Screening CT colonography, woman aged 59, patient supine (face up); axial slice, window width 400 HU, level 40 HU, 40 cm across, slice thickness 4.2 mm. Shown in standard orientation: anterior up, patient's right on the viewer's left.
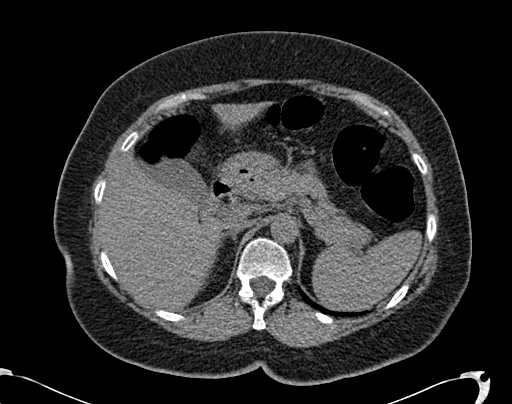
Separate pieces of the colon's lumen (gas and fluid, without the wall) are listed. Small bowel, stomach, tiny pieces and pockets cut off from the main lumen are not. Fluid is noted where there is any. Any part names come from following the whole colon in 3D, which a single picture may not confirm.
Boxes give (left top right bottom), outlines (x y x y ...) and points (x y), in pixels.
Level: about 17 cm above the top of the iliac crests. 4 separate pieces of colon lumen.
1. Right colic (hepatic) flexure, on the patient's right: (152 118 194 154); 2.1 cm wide.
2. Transverse colon, on the patient's left: (282 98 319 127); 2.2 cm wide.
3. Left colic (splenic) flexure running into the transverse colon, on the patient's left: (334 127 380 184); 2.4 cm wide.
4. Left colic (splenic) flexure, on the patient's left: (362 168 412 219); 3.4 cm wide.